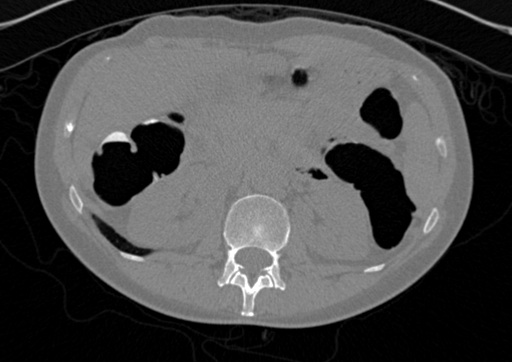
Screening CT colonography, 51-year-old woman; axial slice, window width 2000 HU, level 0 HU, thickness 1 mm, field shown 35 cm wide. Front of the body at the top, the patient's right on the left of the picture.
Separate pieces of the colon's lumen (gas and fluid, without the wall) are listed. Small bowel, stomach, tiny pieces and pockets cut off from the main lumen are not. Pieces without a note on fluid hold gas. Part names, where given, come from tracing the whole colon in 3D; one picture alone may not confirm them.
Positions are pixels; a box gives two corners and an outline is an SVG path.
The fluid lies against the anterior wall of the bowel, so the patient is prone (lying on the front).
The slice lies about 10 cm above the top of the iliac crests. 4 separate pieces of colon lumen.
Right colic (hepatic) flexure, on the patient's right, at outline M156 123L182 134L183 146L176 167L159 175L153 170L151 181L124 203L107 202L95 190L92 164L95 154H103V140L113 132H122L129 140V151L134 154L138 147L131 137L132 131L139 125Z: 3.4 cm wide, 5% of it is fluid, contrast-tagged, about 740 HU, up to 9 mm deep, fluid at x1=103 y1=132 x2=129 y2=144. Transverse colon, on the patient's left, at x1=293 y1=71 x2=305 y2=83: 0.7 cm wide. Descending colon, on the patient's left, at outline M350 143L361 144L386 157L400 173L405 194L415 208L410 212V221L401 238L389 248L379 245L374 237L361 190L340 177L326 162L329 151Z: 3.0 cm wide. Splenic flexure, on the patient's left, at x1=360 y1=88 x2=401 y2=138: 2.3 cm wide.